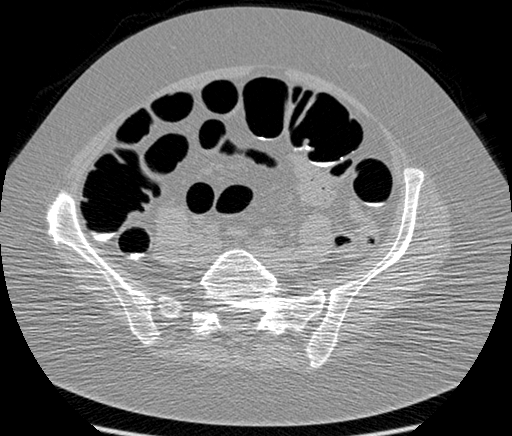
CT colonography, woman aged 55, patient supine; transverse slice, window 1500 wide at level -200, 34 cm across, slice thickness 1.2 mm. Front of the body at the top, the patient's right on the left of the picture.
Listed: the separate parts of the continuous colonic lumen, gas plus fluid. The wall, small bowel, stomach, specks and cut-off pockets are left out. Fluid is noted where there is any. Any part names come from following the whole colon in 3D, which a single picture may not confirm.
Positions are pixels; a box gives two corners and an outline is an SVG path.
Level: about 4 cm below the top of the iliac crests. 4 separate pieces of colon lumen.
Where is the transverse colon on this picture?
Near the midline, x1=243 y1=78 x2=287 y2=137, 2.6 cm wide; on the patient's left, outline M306 91L311 94L292 129L304 119L318 94L325 93L344 107L349 122L354 120L360 126L362 136L356 148L337 159L325 161L309 158V153L315 150L314 146L297 149L291 140L289 127L295 108Z, 3.0 cm wide, gas, with bright residue at its wall.
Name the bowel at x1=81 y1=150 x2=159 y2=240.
Cecum near the ascending colon, 3.4 cm wide, 5% of it is fluid, tagged (900 HU), up to 7 mm deep, fluid at x1=91 y1=230 x2=112 y2=240.
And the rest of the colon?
Sigmoid-descending junction, on the patient's left, x1=354 y1=159 x2=391 y2=201, 2.3 cm wide, gas, with bright residue at its wall.